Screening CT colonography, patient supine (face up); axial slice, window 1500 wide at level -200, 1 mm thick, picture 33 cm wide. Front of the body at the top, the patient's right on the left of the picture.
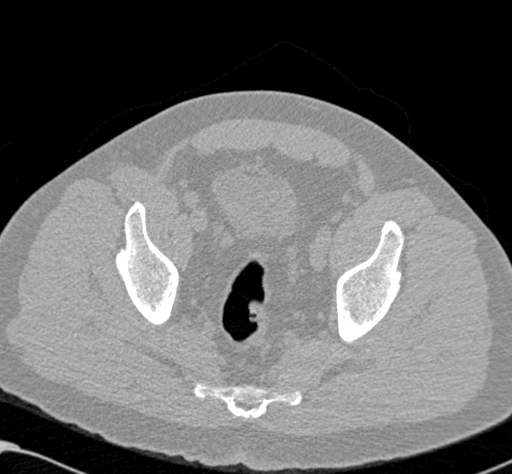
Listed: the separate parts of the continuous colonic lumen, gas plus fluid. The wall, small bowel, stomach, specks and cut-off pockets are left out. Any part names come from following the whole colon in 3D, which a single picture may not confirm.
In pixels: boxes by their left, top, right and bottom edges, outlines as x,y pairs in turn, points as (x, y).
Height: about 10 cm below the top of the iliac crests. One piece of colon lumen.
1. Rectum, near the midline: outline (250,263,256,263,262,269,260,283,263,297,261,300,251,299,247,304,248,320,256,324,255,329,244,338,235,339,224,326,224,308,237,277); 1.7 cm wide; no fluid.